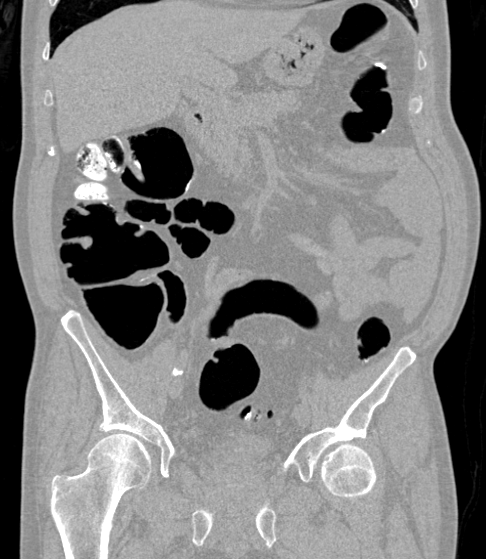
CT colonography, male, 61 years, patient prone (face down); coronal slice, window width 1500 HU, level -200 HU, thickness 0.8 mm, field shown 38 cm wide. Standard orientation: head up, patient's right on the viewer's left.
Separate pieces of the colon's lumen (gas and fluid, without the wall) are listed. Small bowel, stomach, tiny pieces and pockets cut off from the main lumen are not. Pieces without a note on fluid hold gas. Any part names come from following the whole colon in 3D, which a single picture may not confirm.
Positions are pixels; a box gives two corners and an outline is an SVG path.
Colon lumen: 9 pieces.
Stretch from the ascending colon to the cecum, on the patient's right, at outline M83 183L103 185L108 200L100 204L114 212V221L120 226L126 222L136 224V238L147 231L155 233L166 246L168 260L105 282L79 283L69 276L68 268L73 264L62 260V246L78 244L87 250L93 238L89 234L63 238L62 230L67 226L64 218L71 209L87 216L91 213L85 207L100 204L80 199L79 190L92 187L79 185Z: 3.8 cm wide, 10% of it is fluid, tagged bright, near 680 HU, fluid at x1=79 y1=183 x2=108 y2=203. Hepatic flexure running into the ascending colon, on the patient's right, at x1=78 y1=139 x2=122 y2=179: 2.4 cm wide, both gas and fluid. Cecum, on the patient's right, at x1=84 y1=284 x2=162 y2=348: 4.4 cm wide. Transverse colon running into the hepatic flexure, on the patient's right, at x1=122 y1=128 x2=192 y2=198: 3.8 cm wide, gas, with bright residue at its wall. Sigmoid colon near the rectum, near the midline, at x1=200 y1=344 x2=259 y2=409: 3.5 cm wide. Sigmoid colon, near the midline, at outline M253 281L279 282L292 287L313 306L316 323L307 327L288 315L253 311L236 317L224 334L211 336V321L225 295Z: 2.4 cm wide. Left colic (splenic) flexure, on the patient's left, at outline M359 4H368L378 8L383 13L385 22L352 47L338 51L331 44L332 35L340 27L346 11Z: 2.6 cm wide. Transverse colon near the left colic (splenic) flexure, on the patient's left, at outline M373 68H379L384 72L386 86H382L379 90L389 95L390 117L379 132H370L372 134L370 140H353L347 136L343 128V119L349 113L363 111L353 99L351 92L358 80Z: 2.3 cm wide, gas, with bright residue at its wall. Junction of the sigmoid and descending colon, on the patient's left, at x1=358 y1=317 x2=389 y2=358: 2.1 cm wide.